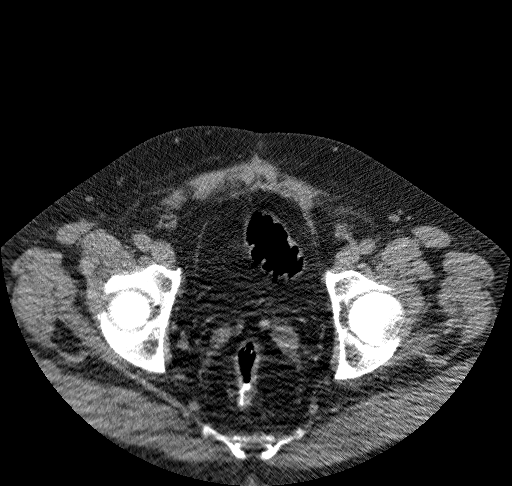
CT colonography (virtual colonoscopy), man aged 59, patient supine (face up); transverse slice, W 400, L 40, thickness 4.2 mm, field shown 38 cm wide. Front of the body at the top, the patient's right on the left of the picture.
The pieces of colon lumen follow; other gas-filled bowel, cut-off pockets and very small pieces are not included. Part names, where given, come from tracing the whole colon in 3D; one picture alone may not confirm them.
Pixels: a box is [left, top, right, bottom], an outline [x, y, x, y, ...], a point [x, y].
Level: about 14 cm below the top of the iliac crests. The open lumen of the colon shows in 2 places.
Colonic loop, near the midline, at [241, 351, 252, 377]: 0.6 cm wide, no fluid. Colonic loop, near the midline, at outline [256, 216, 258, 222, 267, 216, 272, 225, 280, 227, 285, 235, 286, 246, 290, 250, 296, 250, 292, 261, 294, 266, 298, 265, 300, 261, 296, 270, 286, 268, 281, 273, 277, 272, 274, 275, 275, 269, 273, 267, 268, 269, 263, 267, 268, 261, 267, 256, 264, 255, 258, 261, 256, 260, 252, 251, 257, 244, 255, 241, 250, 242, 248, 234, 252, 220]: 2.2 cm wide, no fluid.